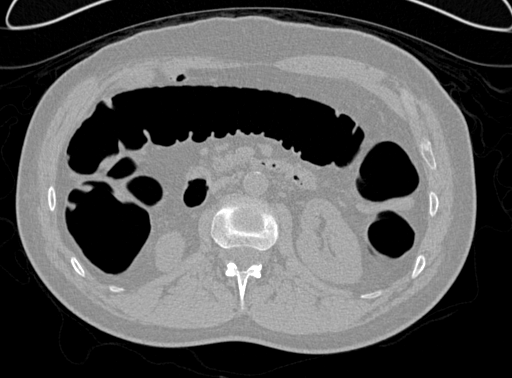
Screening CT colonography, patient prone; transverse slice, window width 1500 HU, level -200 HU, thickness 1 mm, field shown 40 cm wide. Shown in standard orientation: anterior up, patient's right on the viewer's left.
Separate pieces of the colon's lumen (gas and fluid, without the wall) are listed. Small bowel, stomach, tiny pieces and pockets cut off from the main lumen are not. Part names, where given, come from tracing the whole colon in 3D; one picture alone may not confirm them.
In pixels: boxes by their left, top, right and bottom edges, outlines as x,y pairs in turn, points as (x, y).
The slice lies about 10 cm above the top of the iliac crests. Colon lumen: 6 pieces.
Ascending colon near the right colic (hepatic) flexure, on the patient's right, at (l=66, t=182, r=149, b=273): 5.0 cm wide, filled with gas. Transverse colon, across the midline, at outline (171,86,305,98,333,109,337,118,349,117,351,134,359,127,363,137,341,166,303,159,300,150,264,131,247,134,237,128,217,137,212,130,195,141,189,130,183,140,163,145,143,128,146,141,140,147,126,147,119,138,117,152,103,157,91,173,69,165,70,141,100,102,113,109,118,94): 4.1 cm wide, gas only. Transverse colon, on the patient's right, at outline (124,158,127,158,132,162,134,166,133,171,127,175,116,178,108,175,108,172,120,160): 1.3 cm wide, gas only. Upper cecum or lowest ascending colon, on the patient's right, at (l=128, t=177, r=161, b=204): 1.9 cm wide, no fluid. Transverse colon, on the patient's left, at (l=357, t=142, r=418, b=200): 4.0 cm wide, filled with gas. Descending colon, on the patient's left, at (l=368, t=211, r=413, b=257): 3.1 cm wide, filled with gas.